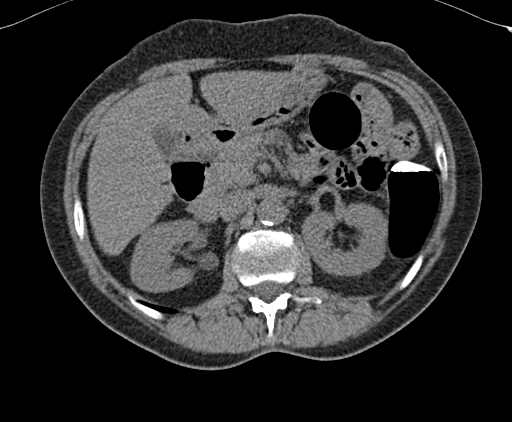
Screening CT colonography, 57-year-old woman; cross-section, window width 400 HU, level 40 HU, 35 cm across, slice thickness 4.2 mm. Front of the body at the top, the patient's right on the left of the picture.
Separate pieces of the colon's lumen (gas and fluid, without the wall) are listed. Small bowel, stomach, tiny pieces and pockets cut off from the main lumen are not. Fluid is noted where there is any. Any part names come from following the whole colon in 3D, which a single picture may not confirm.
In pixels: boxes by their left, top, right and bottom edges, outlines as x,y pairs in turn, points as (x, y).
Position: prone, as the fluid layers on the anterior side.
Level: about 10 cm above the iliac crests. Colon lumen: 2 pieces.
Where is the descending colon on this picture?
On the patient's left, (l=390, t=162, r=437, b=255), 3.1 cm wide, 10% of it is fluid, tagged bright, near 1060 HU, up to 8 mm deep, fluid at (l=392, t=162, r=428, b=173).
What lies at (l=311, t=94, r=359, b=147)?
Transverse colon, 3.0 cm wide.